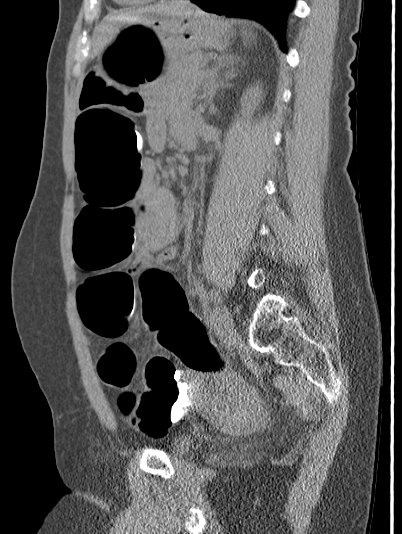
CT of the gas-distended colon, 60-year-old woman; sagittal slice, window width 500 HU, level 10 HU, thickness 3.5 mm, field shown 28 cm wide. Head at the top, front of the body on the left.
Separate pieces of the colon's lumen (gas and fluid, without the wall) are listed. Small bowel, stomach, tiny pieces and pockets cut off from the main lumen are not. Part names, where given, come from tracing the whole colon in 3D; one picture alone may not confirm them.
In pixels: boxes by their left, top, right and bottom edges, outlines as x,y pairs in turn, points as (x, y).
The fluid lies against the posterior wall of the bowel, so the patient is supine (face up).
The plane lies 3 cm left of the midline. 8 separate pieces of colon lumen.
Transverse colon at (l=74, t=206, r=133, b=268): 3.6 cm wide, gas-filled, no fluid. Transverse colon at (l=75, t=109, r=139, b=205): 4.3 cm wide, gas-filled; some tagged residue lies along the wall. Transverse colon at (l=77, t=273, r=132, b=336): 3.1 cm wide, gas-filled, no fluid. Sigmoid colon at (l=98, t=344, r=133, b=385): 2.2 cm wide, gas-filled, no fluid. Transverse colon near the left colic (splenic) flexure at (l=105, t=27, r=160, b=83): 3.1 cm wide, filled with gas. Sigmoid colon at (l=122, t=396, r=133, b=410): 0.6 cm wide, no fluid. Sigmoid colon at outline (156,358,168,361,178,371,179,382,187,386,186,403,180,408,181,415,174,423,167,425,164,433,159,435,151,434,139,425,143,418,138,413,143,396,155,391,150,385,152,379,146,375,146,371,149,362): 2.6 cm wide, 20% of it is fluid, tagged (1590 HU), fluid at (l=168, t=370, r=187, b=423). Sigmoid colon at outline (149,271,169,274,182,290,186,312,199,322,216,356,214,367,191,367,160,342,158,335,165,326,153,329,144,318,141,279): 2.9 cm wide, filled with gas.